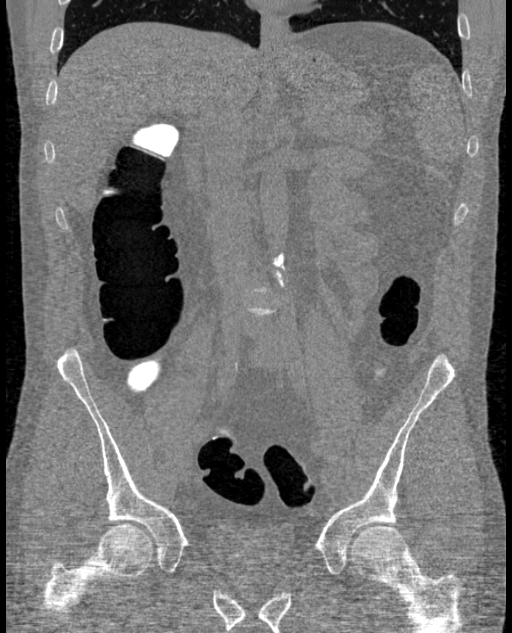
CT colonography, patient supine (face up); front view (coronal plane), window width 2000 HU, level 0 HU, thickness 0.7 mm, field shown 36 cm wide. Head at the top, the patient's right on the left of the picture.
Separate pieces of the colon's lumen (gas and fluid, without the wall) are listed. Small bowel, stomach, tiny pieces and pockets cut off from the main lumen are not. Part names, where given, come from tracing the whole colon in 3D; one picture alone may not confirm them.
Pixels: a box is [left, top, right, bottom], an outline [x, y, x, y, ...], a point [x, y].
Colon lumen: 5 pieces.
Ascending colon near the cecum, on the patient's right, at [93, 122, 182, 359]: 4.9 cm wide, fluid fills about 10%, tagged bright, near 1650 HU, fluid at [132, 122, 178, 163]. Cecum, on the patient's right, at [127, 360, 159, 391]: 1.7 cm wide, fluid-filled, almost no gas, tagged (1680 HU). Sigmoid colon near the rectum, near the midline, at outline [218, 438, 229, 439, 231, 445, 228, 452, 237, 455, 244, 463, 233, 472, 235, 479, 242, 480, 248, 469, 256, 472, 260, 478, 263, 491, 255, 503, 242, 503, 226, 498, 204, 481, 203, 478, 210, 474, 211, 469, 200, 467, 199, 453, 203, 446]: 2.0 cm wide, filled with gas. Sigmoid colon, near the midline, at outline [274, 445, 284, 449, 300, 467, 298, 468, 306, 477, 301, 485, 302, 487, 304, 488, 308, 482, 312, 484, 314, 491, 309, 501, 295, 506, 290, 504, 289, 506, 281, 498, 278, 485, 264, 461, 265, 453]: 1.9 cm wide, almost all gas. Descending colon near the sigmoid colon, on the patient's left, at [379, 277, 419, 345]: 2.2 cm wide, gas-filled, no fluid.